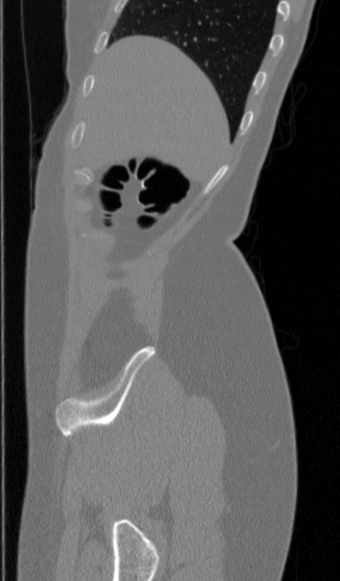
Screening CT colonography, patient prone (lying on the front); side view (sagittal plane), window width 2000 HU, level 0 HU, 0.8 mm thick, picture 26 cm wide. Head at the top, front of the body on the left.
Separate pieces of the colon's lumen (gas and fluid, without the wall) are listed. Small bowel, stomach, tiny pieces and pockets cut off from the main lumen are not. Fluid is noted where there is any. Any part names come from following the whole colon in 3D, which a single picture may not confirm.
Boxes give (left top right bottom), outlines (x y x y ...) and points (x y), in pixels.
The plane lies 10 cm right of the midline. The open lumen of the colon shows in 4 places.
1. Transverse colon near the hepatic flexure: (102 191 120 210); 1.2 cm wide.
2. Hepatic flexure: (103 166 128 188); 1.1 cm wide.
3. Hepatic flexure running into the ascending colon: outline (145 160 153 160 175 168 188 182 184 195 176 202 170 203 162 212 146 210 156 205 153 202 145 204 139 199 141 191 148 188 145 182 156 173 157 169 152 167 143 177 139 178 138 170); 2.7 cm wide.
4. Ascending colon: (139 216 153 226); 0.8 cm wide.